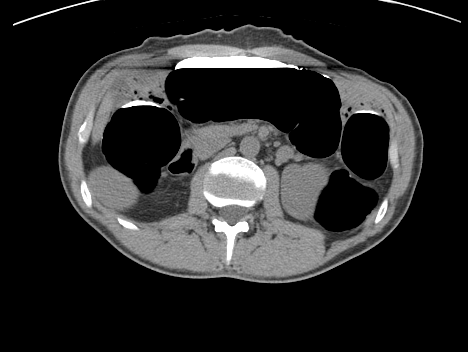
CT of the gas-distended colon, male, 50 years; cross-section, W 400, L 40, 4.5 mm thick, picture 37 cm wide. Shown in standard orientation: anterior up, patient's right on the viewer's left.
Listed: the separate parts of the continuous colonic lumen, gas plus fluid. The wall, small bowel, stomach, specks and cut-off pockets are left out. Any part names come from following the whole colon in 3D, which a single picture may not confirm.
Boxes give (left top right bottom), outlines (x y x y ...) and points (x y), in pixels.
Position: prone (lying on the front), as the fluid layers on the anterior side.
Level: about 9 cm above the top of the iliac crests. 4 separate pieces of colon lumen.
Ascending colon near the right colic (hepatic) flexure, on the patient's right, at (103 101 179 186): 4.3 cm wide, 5% of it is fluid, contrast-tagged, about 820 HU, up to 6 mm deep, fluid at (120 101 155 108). Transverse colon near the right colic (hepatic) flexure, across the midline, at outline (194 57 261 58 293 65 330 80 339 100 340 127 334 150 316 156 298 149 290 134 300 126 300 118 288 130 260 117 215 120 210 114 205 120 192 120 180 110 187 98 172 98 167 80 181 61): 4.8 cm wide, about 10% fluid, contrast-tagged, about 1130 HU, up to 11 mm deep, fluid at (176 57 294 70). Transverse colon, on the patient's left, at outline (339 172 346 172 351 181 370 191 374 196 374 201 359 222 344 228 333 229 326 226 318 214 322 200 333 183 334 174): 3.5 cm wide, no fluid. Descending colon, on the patient's left, at (342 110 387 177): 3.5 cm wide, filled with gas.